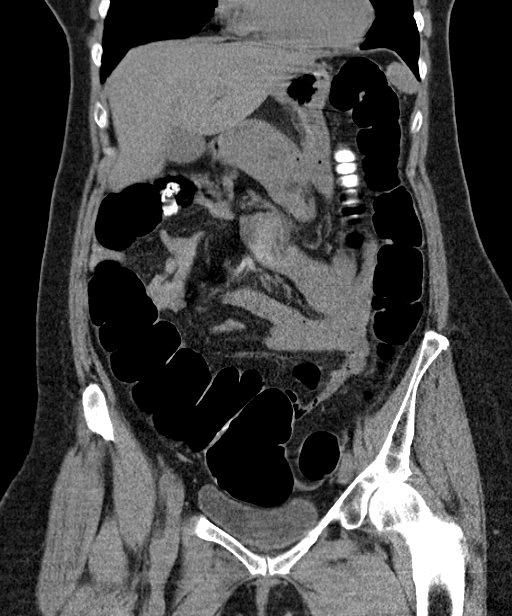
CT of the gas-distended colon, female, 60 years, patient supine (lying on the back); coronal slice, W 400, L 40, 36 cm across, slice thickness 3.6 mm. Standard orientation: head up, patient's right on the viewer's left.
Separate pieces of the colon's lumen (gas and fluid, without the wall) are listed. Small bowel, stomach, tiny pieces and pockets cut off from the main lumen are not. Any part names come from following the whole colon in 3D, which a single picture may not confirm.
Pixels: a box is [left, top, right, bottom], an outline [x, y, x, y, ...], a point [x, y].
Colon lumen: 9 pieces.
1. Loop of colon, on the patient's right: outline [118, 268, 129, 270, 139, 280, 153, 305, 156, 315, 148, 327, 166, 322, 177, 334, 179, 342, 162, 366, 166, 367, 182, 349, 202, 359, 209, 380, 192, 405, 193, 411, 225, 369, 236, 372, 238, 385, 246, 373, 255, 373, 259, 378, 258, 390, 200, 446, 161, 429, 155, 412, 143, 408, 136, 398, 135, 389, 141, 380, 123, 380, 114, 371, 112, 356, 119, 349, 103, 345, 100, 331, 108, 321, 93, 320, 89, 285, 96, 276]; 3.7 cm wide; gas-filled, no fluid.
2. Loop of colon, on the patient's right: outline [172, 179, 187, 182, 191, 191, 187, 203, 170, 215, 160, 211, 159, 219, 144, 233, 129, 232, 132, 239, 125, 246, 108, 247, 99, 239, 97, 223, 105, 198, 111, 194, 121, 195, 137, 186, 153, 188, 158, 182]; 3.1 cm wide; part gas, part fluid.
3. Loop of colon, near the midline: [207, 390, 291, 504]; 4.5 cm wide; no fluid.
4. Loop of colon, on the patient's left: [300, 432, 337, 476]; 2.3 cm wide; no fluid.
5. Loop of colon, on the patient's left: outline [356, 59, 376, 66, 397, 101, 397, 154, 391, 167, 395, 172, 392, 178, 397, 183, 389, 188, 372, 183, 367, 169, 368, 154, 359, 143, 361, 132, 374, 129, 372, 124, 358, 124, 353, 115, 368, 92, 364, 88, 356, 90, 356, 99, 346, 108, 337, 106, 332, 99, 334, 81, 344, 66]; 2.5 cm wide; gas only.
6. Loop of colon, on the patient's left: [335, 150, 355, 172]; 1.0 cm wide; filled with fluid, tagged bright, near 800 HU.
7. Loop of colon, on the patient's left: [340, 175, 357, 186]; 0.8 cm wide; mostly fluid.
8. Loop of colon, on the patient's left: [373, 247, 421, 342]; 3.2 cm wide; no fluid.
9. Loop of colon, on the patient's left: [374, 188, 420, 243]; 2.7 cm wide; gas only.